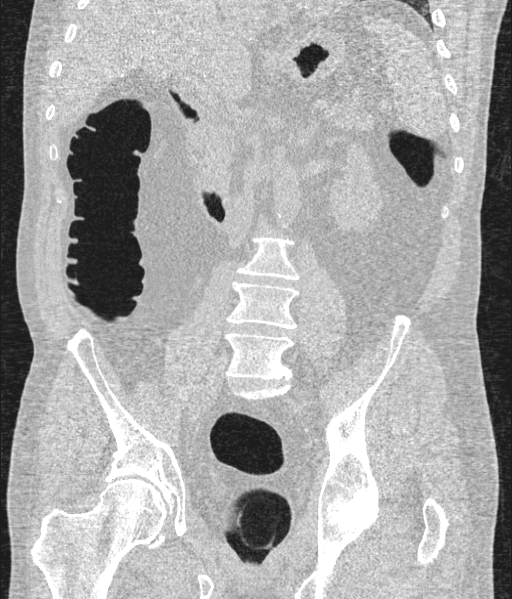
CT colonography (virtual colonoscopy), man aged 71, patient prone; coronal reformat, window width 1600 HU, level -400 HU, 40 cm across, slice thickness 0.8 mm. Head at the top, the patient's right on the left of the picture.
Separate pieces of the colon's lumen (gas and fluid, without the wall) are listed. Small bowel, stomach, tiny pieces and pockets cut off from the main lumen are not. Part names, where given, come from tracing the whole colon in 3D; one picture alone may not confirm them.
Boxes give (left top right bottom), outlines (x y x y ...) and points (x y), in pixels.
The open lumen of the colon shows in 4 places.
1. Ascending colon near the cecum, on the patient's right: (67 100 150 319); 4.8 cm wide; gas only.
2. Rectosigmoid region, near the midline: (211 414 282 473); 4.1 cm wide; no fluid.
3. Rectum, near the midline: (227 490 292 562); 4.2 cm wide; almost all gas.
4. Descending colon, on the patient's left: (390 131 433 185); 2.6 cm wide; filled with gas.